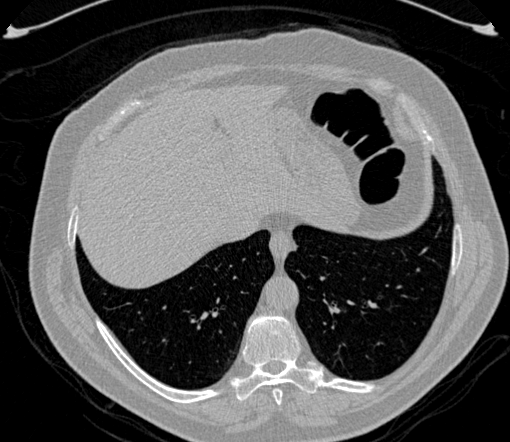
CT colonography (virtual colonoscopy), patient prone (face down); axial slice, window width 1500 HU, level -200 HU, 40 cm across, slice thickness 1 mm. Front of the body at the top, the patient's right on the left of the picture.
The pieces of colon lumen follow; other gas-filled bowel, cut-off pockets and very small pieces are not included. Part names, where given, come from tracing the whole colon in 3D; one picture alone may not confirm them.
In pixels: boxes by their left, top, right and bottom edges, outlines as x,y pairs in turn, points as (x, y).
Level: about 21 cm above the iliac crests. 2 separate pieces of colon lumen.
Left colic (splenic) flexure running into the transverse colon, on the patient's left, at outline (356,89,377,104,382,123,392,141,363,159,354,149,368,137,368,133,350,145,344,141,348,129,338,136,328,129,328,120,320,124,311,117,313,107,321,95,345,95,349,90): 3.0 cm wide, filled with gas. Left colic (splenic) flexure, on the patient's left, at (l=360, t=149, r=403, b=203): 2.8 cm wide, gas only.
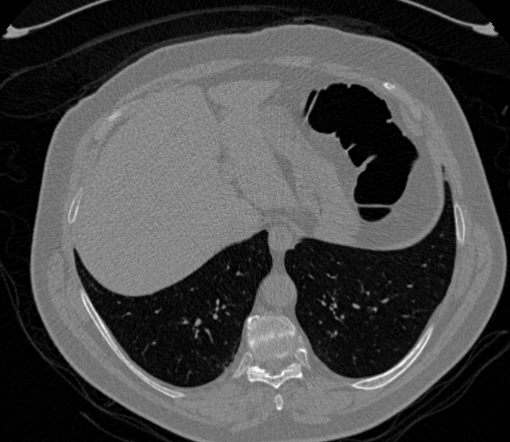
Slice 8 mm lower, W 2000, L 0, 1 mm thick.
2 separate pieces of colon lumen.
Left colic (splenic) flexure running into the transverse colon, on the patient's left, at outline (334,84,346,85,348,89,358,85,383,100,390,115,385,122,393,123,415,149,404,188,392,203,357,202,354,196,358,177,377,155,368,155,357,166,349,155,355,142,344,148,335,130,318,131,309,121,321,90): 4.2 cm wide, gas-filled, no fluid. Left colic (splenic) flexure, on the patient's left, at (l=359, t=208, r=389, b=220): 0.9 cm wide, gas only.
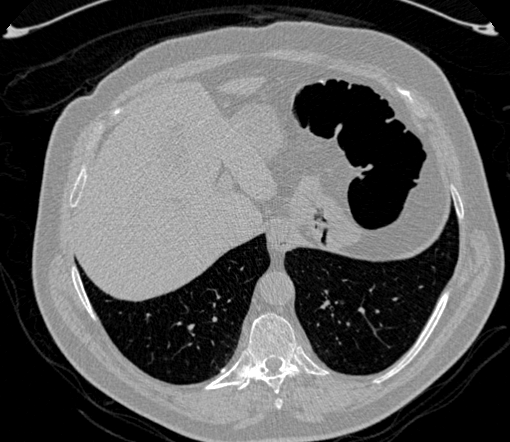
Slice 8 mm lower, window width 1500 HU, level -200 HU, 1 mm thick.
Colon lumen: one piece.
Left colic (splenic) flexure running into the transverse colon, on the patient's left, at outline (329,80,346,82,348,90,353,84,371,89,393,112,384,122,399,121,404,126,402,132,414,135,425,154,418,177,412,179,416,184,407,191,397,217,385,225,366,228,353,216,349,186,355,178,362,180,366,175,362,173,374,166,369,162,363,167,350,162,338,142,343,124,339,122,327,138,311,131,308,122,303,127,294,112,295,98,305,86,324,86): 4.0 cm wide, gas only.